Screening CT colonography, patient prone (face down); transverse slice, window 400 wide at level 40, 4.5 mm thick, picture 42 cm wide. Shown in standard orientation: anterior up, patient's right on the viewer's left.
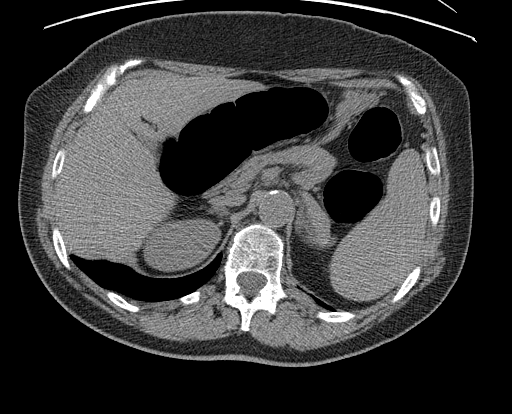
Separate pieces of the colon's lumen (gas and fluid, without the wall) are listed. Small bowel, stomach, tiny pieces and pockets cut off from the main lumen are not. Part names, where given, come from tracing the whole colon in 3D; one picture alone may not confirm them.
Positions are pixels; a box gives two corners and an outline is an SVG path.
Height: about 11 cm above the iliac crests. The open lumen of the colon shows in 3 places.
Stretch from the transverse colon to the ascending colon, across the midline, at outline M296 88L314 91L325 103L324 118L314 128L274 139L258 148L251 146L232 169L199 192L181 193L167 183L162 174V159L167 147L180 141L182 131L191 122L225 104L236 108L237 100L250 94Z: 5.1 cm wide, gas-filled, no fluid. Descending colon, on the patient's left, at x1=324 y1=171 x2=381 y2=220: 3.5 cm wide, gas only. Transverse colon, on the patient's left, at x1=349 y1=108 x2=400 y2=160: 3.2 cm wide, no fluid.
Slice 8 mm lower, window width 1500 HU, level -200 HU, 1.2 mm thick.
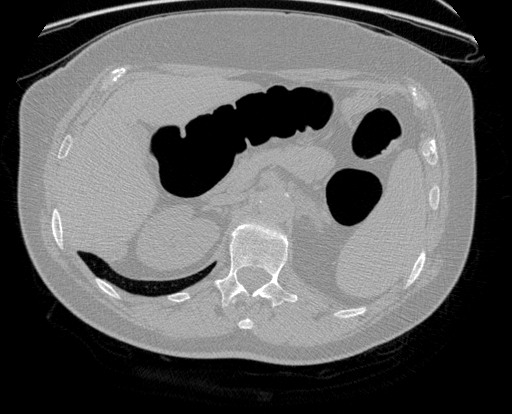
The open lumen of the colon shows in 3 places.
Stretch from the transverse colon to the ascending colon, across the midline, at outline M274 86L288 91L309 88L327 94L332 105L324 125L316 129L306 124L302 131L296 128L286 137L271 135L254 145L245 136V148L234 154L227 172L198 195L179 196L163 186L159 162L151 149L152 138L159 129L174 126L183 139L186 126L197 117L212 115L225 105L235 110L241 98L265 94Z: 4.8 cm wide, no fluid. Descending colon, on the patient's left, at x1=326 y1=169 x2=381 y2=225: 4.1 cm wide, gas only. Transverse colon, on the patient's left, at x1=352 y1=109 x2=400 y2=157: 2.8 cm wide, gas-filled, no fluid.
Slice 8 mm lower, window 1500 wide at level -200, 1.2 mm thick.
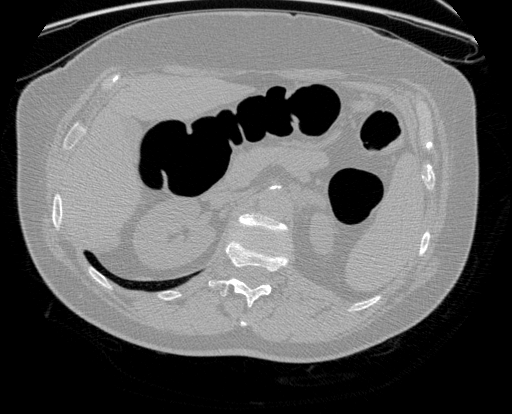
The open lumen of the colon shows in 3 places.
Stretch from the transverse colon to the ascending colon, across the midline, at outline M312 85L329 88L339 101L336 117L320 134L303 132L299 118L291 112L292 130L286 135L266 130L260 139L251 141L238 122L241 141L236 144L227 139L231 151L226 169L207 189L191 196L177 194L169 188L168 175L162 168L159 188L143 181L141 145L148 131L159 123L179 121L190 135L197 120L216 117L226 110L235 115L245 99L265 97L273 87L284 88L283 98L287 100L297 90Z: 4.7 cm wide, filled with gas. Descending colon, on the patient's left, at x1=329 y1=168 x2=382 y2=223: 3.9 cm wide, gas-filled, no fluid. Transverse colon, on the patient's left, at x1=361 y1=111 x2=399 y2=149: 2.6 cm wide, filled with gas.